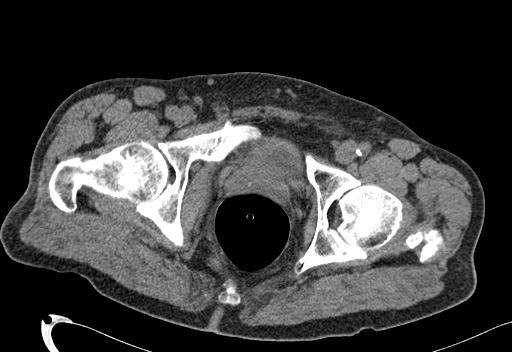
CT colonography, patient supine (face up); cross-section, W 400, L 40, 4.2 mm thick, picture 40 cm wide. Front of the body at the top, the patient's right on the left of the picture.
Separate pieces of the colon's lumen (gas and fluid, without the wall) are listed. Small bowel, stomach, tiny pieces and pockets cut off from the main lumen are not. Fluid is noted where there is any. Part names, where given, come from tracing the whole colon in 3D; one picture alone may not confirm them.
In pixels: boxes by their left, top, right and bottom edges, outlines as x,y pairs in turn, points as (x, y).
Height: about 16 cm below the iliac crests. One piece of colon lumen.
1. Rectum, near the midline: (l=216, t=197, r=288, b=268); 5.2 cm wide.